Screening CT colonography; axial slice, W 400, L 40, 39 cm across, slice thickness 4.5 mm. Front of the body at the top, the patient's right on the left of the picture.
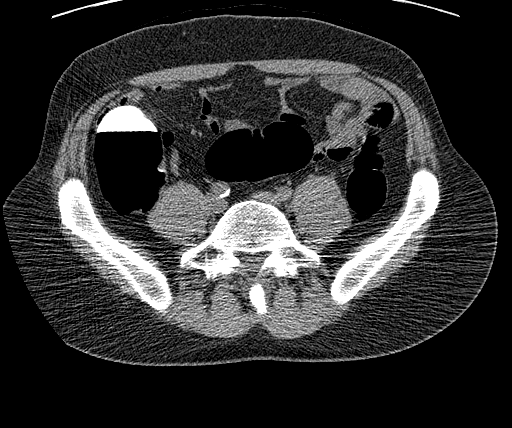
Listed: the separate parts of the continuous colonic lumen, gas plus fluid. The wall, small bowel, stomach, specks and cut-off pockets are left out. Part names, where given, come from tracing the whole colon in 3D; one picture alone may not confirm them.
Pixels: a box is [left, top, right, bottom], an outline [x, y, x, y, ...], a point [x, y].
The fluid lies against the anterior wall of the bowel, so the patient is prone (lying on the front).
Height: about 2 cm below the top of the iliac crests. Colon lumen: 4 pieces.
1. Colon, on the patient's right: [95, 106, 162, 211]; 4.9 cm wide; fluid fills about 20%, tagged (1120 HU), up to 21 mm deep, fluid at [98, 106, 155, 133].
2. Colon, across the midline: [206, 123, 312, 180]; 3.5 cm wide; filled with gas.
3. Colon, on the patient's left: [348, 169, 385, 211]; 2.9 cm wide; filled with gas.
4. Colon, on the patient's left: [357, 154, 381, 166]; 0.9 cm wide; gas-filled, no fluid.
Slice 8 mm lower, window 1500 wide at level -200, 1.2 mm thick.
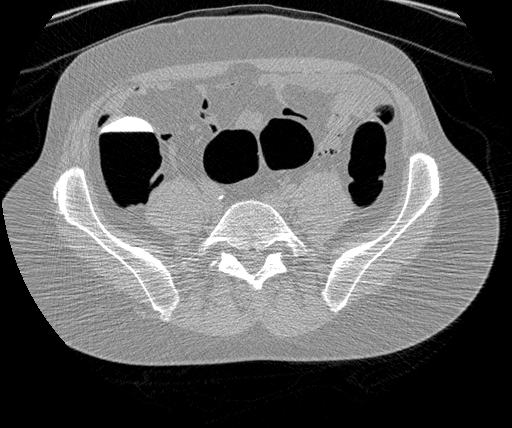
The open lumen of the colon shows in 4 places.
1. Colon, on the patient's right: [100, 116, 162, 206]; 4.4 cm wide; about 15% fluid, contrast-tagged, about 1090 HU, up to 14 mm deep, fluid at [101, 116, 152, 133].
2. Colon, near the midline: [204, 130, 257, 183]; 3.8 cm wide; filled with gas.
3. Colon, near the midline: [260, 119, 313, 169]; 3.7 cm wide; gas-filled, no fluid.
4. Colon, on the patient's left: [348, 122, 385, 205]; 2.6 cm wide; no fluid.
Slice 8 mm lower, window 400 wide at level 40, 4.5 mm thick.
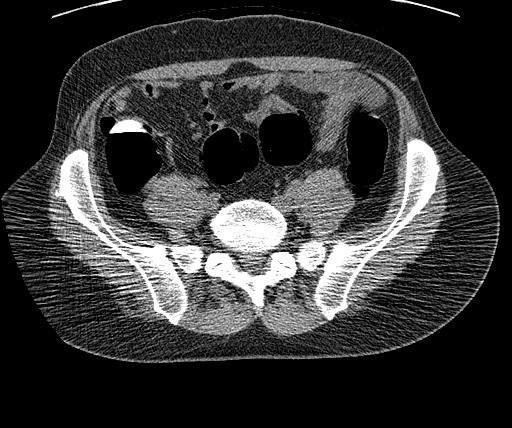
Colon lumen: 5 pieces.
1. Colon, on the patient's right: [107, 121, 160, 191]; 3.6 cm wide; fluid fills about 10%, tagged (1070 HU), up to 11 mm deep, fluid at [112, 121, 144, 134].
2. Colon, near the midline: [205, 130, 241, 182]; 2.6 cm wide; filled with gas.
3. Colon, near the midline: [243, 136, 256, 167]; 0.9 cm wide; gas only.
4. Colon, near the midline: [260, 115, 309, 163]; 2.6 cm wide; gas only.
5. Colon, on the patient's left: [348, 118, 386, 183]; 3.0 cm wide; filled with gas.